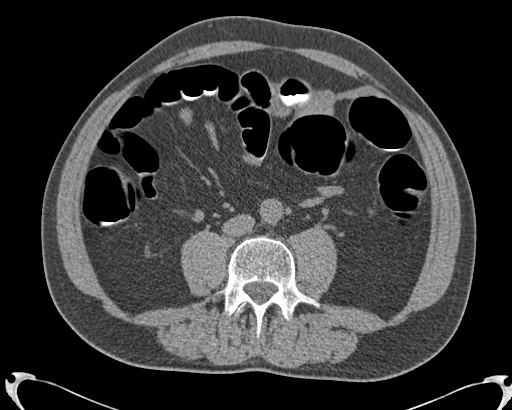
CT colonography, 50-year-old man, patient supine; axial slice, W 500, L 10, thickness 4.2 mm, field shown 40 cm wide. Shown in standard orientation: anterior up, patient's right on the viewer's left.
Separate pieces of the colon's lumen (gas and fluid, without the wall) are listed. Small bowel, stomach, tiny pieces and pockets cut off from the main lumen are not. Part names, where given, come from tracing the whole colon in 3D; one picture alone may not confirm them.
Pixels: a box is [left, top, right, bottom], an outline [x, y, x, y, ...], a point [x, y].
The slice lies about 4 cm above the iliac crests. The open lumen of the colon shows in 5 places.
| Part | Side | Place | Width | Content |
| --- | --- | --- | --- | --- |
| ascending colon | on the patient's right | [84, 168, 120, 224] | 2.8 cm | a little fluid, tagged (320 HU), up to 5 mm deep, fluid at [99, 219, 112, 224] |
| sigmoid colon | near the midline | [281, 138, 288, 157] | 0.5 cm | no fluid |
| sigmoid colon | on the patient's left | [291, 116, 343, 173] | 3.8 cm | no fluid |
| sigmoid colon | on the patient's left | [350, 98, 409, 147] | 3.1 cm | gas-filled; some tagged residue lies along the wall |
| descending colon | on the patient's left | [380, 155, 424, 209] | 2.5 cm | filled with gas |